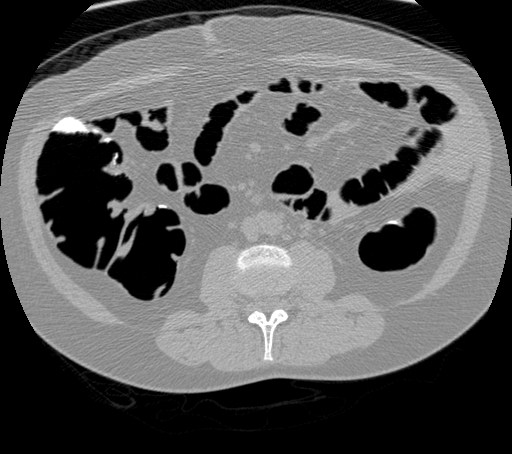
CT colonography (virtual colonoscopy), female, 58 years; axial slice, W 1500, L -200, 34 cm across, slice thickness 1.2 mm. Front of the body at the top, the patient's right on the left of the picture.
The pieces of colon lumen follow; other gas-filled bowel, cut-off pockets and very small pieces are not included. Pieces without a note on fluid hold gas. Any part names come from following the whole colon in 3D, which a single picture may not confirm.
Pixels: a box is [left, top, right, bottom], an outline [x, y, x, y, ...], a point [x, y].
Position: prone, as the fluid layers on the anterior side.
The slice lies about 5 cm above the iliac crests. The open lumen of the colon shows in 3 places.
Loop of colon, on the patient's right, at outline [65, 117, 95, 128, 100, 144, 118, 146, 120, 162, 115, 151, 100, 170, 123, 174, 131, 184, 122, 199, 106, 202, 112, 219, 125, 211, 103, 268, 98, 263, 104, 235, 95, 242, 92, 265, 84, 266, 57, 245, 66, 236, 55, 235, 53, 219, 45, 221, 41, 208, 64, 189, 40, 193, 37, 167, 52, 128]: 4.0 cm wide, fluid fills about 5%, tagged (780 HU), up to 13 mm deep, fluid at [52, 117, 97, 135]. Loop of colon, on the patient's right, at outline [157, 208, 175, 213, 179, 222, 164, 228, 167, 231, 181, 230, 184, 247, 179, 255, 169, 254, 175, 263, 175, 271, 168, 289, 160, 295, 166, 287, 164, 282, 156, 287, 150, 299, 142, 299, 132, 295, 108, 271, 117, 259, 124, 259, 133, 246, 137, 224, 123, 241, 130, 223, 142, 213, 143, 217, 151, 216]: 3.0 cm wide. Loop of colon, on the patient's left, at outline [417, 208, 426, 210, 434, 219, 432, 240, 425, 247, 422, 256, 403, 268, 389, 270, 374, 269, 364, 263, 359, 253, 362, 239, 368, 233, 379, 232, 386, 225, 404, 227, 404, 218]: 2.8 cm wide.